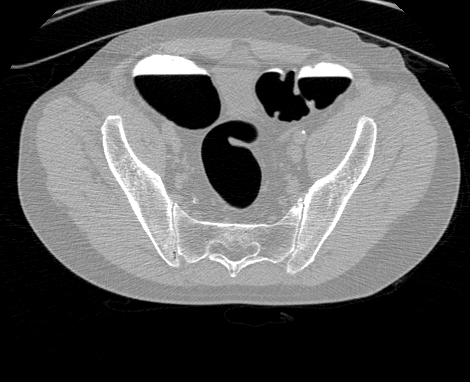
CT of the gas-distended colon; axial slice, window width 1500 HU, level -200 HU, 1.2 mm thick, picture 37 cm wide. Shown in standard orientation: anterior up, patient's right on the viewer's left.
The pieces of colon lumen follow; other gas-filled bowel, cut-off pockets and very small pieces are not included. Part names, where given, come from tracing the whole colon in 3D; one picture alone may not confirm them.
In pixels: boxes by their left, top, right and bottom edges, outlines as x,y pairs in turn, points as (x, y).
Patient prone (lying on the front): fluid settles along the anterior wall.
The slice lies about 9 cm below the top of the iliac crests. The open lumen of the colon shows in 3 places.
1. Colonic loop, on the patient's right: (l=133, t=55, r=219, b=128); 4.7 cm wide; about 25% fluid, tagged (870 HU), up to 17 mm deep, fluid at (l=133, t=55, r=207, b=76).
2. Colonic loop, near the midline: (l=202, t=121, r=260, b=207); 3.9 cm wide; gas only.
3. Colonic loop, on the patient's left: outline (321,62,340,65,352,77,331,103,318,108,314,99,304,97,308,112,289,121,279,118,279,110,275,110,272,116,267,113,256,92,256,84,263,74,277,73,283,82,292,71,292,93,302,97,298,82,301,69); 3.0 cm wide; 20% of it is fluid, contrast-tagged, about 680 HU, up to 14 mm deep, fluid at (l=298, t=62, r=352, b=79).